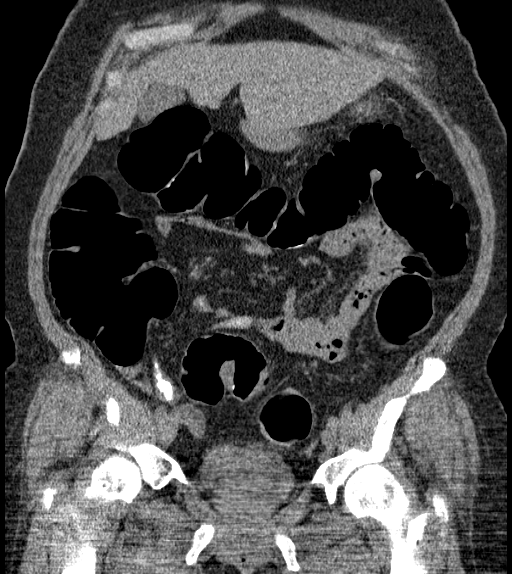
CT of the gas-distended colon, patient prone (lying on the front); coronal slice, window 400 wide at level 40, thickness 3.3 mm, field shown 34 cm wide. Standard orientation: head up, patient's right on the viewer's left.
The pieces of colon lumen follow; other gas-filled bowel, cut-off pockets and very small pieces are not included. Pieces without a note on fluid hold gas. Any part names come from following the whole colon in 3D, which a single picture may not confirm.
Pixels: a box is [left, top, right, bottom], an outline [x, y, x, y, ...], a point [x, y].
Colon lumen: 11 pieces.
Cecum near the ascending colon, on the patient's right, at outline [63, 211, 119, 216, 135, 223, 133, 235, 145, 236, 154, 256, 141, 260, 133, 271, 122, 275, 119, 282, 123, 289, 154, 269, 166, 272, 173, 280, 175, 300, 171, 310, 164, 316, 151, 315, 146, 319, 141, 351, 134, 361, 117, 363, 106, 355, 97, 343, 106, 332, 105, 323, 99, 323, 90, 338, 72, 323, 71, 315, 63, 315, 51, 279, 52, 253, 74, 256, 87, 244, 85, 240, 53, 244, 52, 221]: 4.2 cm wide. Upper cecum or lowest ascending colon, on the patient's right, at [64, 179, 116, 210]: 1.8 cm wide. Right colic (hepatic) flexure, on the patient's right, at outline [176, 108, 202, 113, 207, 129, 201, 135, 199, 145, 185, 152, 179, 167, 167, 181, 155, 188, 138, 188, 121, 170, 121, 152, 125, 146, 129, 150, 132, 148, 134, 133, 150, 127, 163, 113]: 3.4 cm wide. Transverse colon near the right colic (hepatic) flexure, near the midline, at outline [216, 135, 226, 136, 242, 152, 242, 176, 248, 177, 253, 169, 258, 178, 257, 187, 234, 211, 225, 215, 213, 216, 206, 212, 211, 189, 192, 206, 180, 210, 165, 207, 159, 195, 171, 187, 195, 158, 197, 165, 203, 164, 202, 150]: 2.7 cm wide. Sigmoid colon, near the midline, at outline [216, 335, 247, 342, 261, 356, 263, 365, 257, 370, 252, 387, 241, 395, 235, 390, 237, 360, 234, 356, 225, 357, 216, 372, 221, 394, 211, 402, 196, 398, 186, 387, 184, 378, 189, 376, 190, 370, 184, 361, 193, 342, 210, 340]: 2.1 cm wide. Transverse colon, near the midline, at [237, 202, 252, 226]: 0.6 cm wide. Transverse colon, near the midline, at outline [269, 190, 277, 190, 282, 193, 282, 204, 274, 214, 269, 227, 264, 233, 260, 234, 253, 232, 250, 229, 253, 208, 259, 197, 267, 193]: 1.5 cm wide. Sigmoid colon, near the midline, at [267, 397, 310, 439]: 2.1 cm wide. Transverse colon, on the patient's left, at outline [291, 201, 293, 201, 294, 209, 305, 225, 308, 233, 303, 242, 297, 244, 289, 244, 286, 246, 270, 244, 268, 240, 277, 229, 282, 217, 287, 212]: 1.8 cm wide. Transverse colon, on the patient's left, at outline [372, 126, 379, 126, 380, 130, 397, 128, 400, 138, 408, 144, 406, 148, 415, 151, 423, 167, 413, 173, 413, 178, 418, 180, 429, 173, 429, 188, 440, 183, 450, 193, 446, 209, 451, 212, 458, 207, 464, 213, 464, 260, 457, 270, 439, 270, 425, 250, 416, 248, 410, 237, 386, 220, 374, 195, 375, 185, 384, 177, 384, 171, 376, 166, 367, 171, 365, 198, 356, 199, 355, 209, 346, 212, 338, 226, 320, 232, 313, 228, 300, 195, 307, 175, 322, 158, 335, 158, 335, 147, 344, 141, 350, 145, 357, 129]: 3.6 cm wide. Descending colon, on the patient's left, at [377, 277, 430, 334]: 3.1 cm wide.